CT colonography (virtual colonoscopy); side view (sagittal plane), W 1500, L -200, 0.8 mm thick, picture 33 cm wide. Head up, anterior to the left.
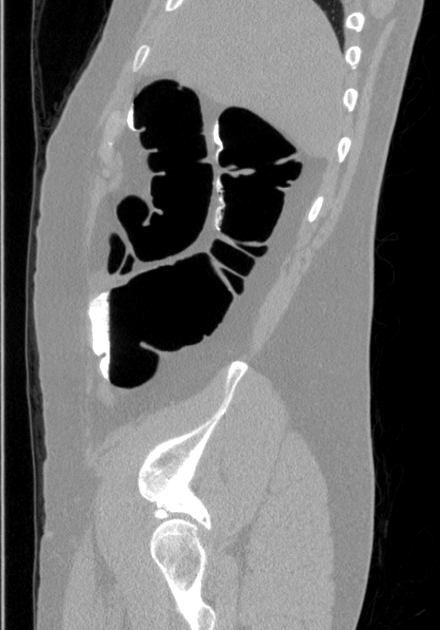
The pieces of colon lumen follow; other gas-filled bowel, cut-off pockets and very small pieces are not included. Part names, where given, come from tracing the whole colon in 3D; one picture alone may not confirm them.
Boxes give (left top right bottom), outlines (x y x y ...) and points (x y), in pixels.
The fluid lies against the anterior wall of the bowel, so the patient is prone (face down).
The plane lies 11 cm right of the midline. Colon lumen: 6 pieces.
1. Colon: outline (199 253 207 255 213 272 231 294 221 320 199 341 176 349 161 349 141 340 138 345 157 356 152 375 143 382 120 386 110 378 105 379 91 347 95 341 91 337 88 302 125 286 141 273 173 266); 6.2 cm wide; fluid fills about 15%, tagged bright, near 950 HU, up to 20 mm deep, fluid at (87 292 112 379).
2. Colon: outline (161 80 174 81 177 90 188 89 198 100 199 134 203 136 206 153 197 162 210 165 211 189 195 239 173 254 144 261 136 254 117 210 125 198 139 198 147 208 143 227 150 225 153 213 164 213 154 205 151 189 153 178 166 172 154 171 148 160 151 153 159 150 142 144 145 126 127 126 132 101 148 85); 4.3 cm wide; a little fluid, tagged (620 HU), up to 7 mm deep, fluid at (127 101 135 129).
3. Colon: outline (217 240 250 257 253 263 246 274 242 274 236 271 216 258 212 252 212 248 214 242); 1.4 cm wide; no fluid.
4. Colon: outline (230 108 254 114 294 148 277 158 274 165 291 160 300 164 297 176 285 180 287 186 274 187 283 194 282 204 263 241 241 241 221 227 220 231 214 229 215 219 224 218 227 206 221 176 236 178 256 171 235 164 222 166 219 162 221 152 214 143 214 123); 4.1 cm wide; about 5% fluid, tagged (730 HU), up to 9 mm deep, fluid at (213 121 224 151) and (214 218 222 231).
5. Colon: (223 270 242 292); 0.8 cm wide; gas-filled, no fluid.
6. Colon: (239 245 265 255); 0.6 cm wide; gas-filled, no fluid.